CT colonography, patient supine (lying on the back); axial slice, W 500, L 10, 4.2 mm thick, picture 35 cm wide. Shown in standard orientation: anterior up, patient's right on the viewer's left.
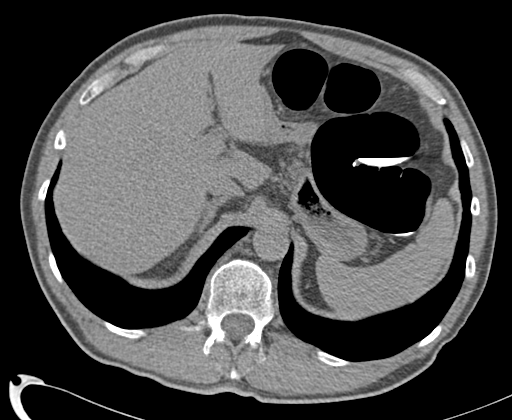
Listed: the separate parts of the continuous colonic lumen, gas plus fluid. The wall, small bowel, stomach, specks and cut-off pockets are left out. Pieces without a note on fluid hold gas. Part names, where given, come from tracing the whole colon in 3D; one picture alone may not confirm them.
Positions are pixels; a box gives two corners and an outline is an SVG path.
Height: about 13 cm above the top of the iliac crests. 3 separate pieces of colon lumen.
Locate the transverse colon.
On the patient's left, x1=273 y1=50 x2=325 y2=108, 3.4 cm wide; left colic (splenic) flexure running into the transverse colon, on the patient's left, x1=312 y1=114 x2=429 y2=236, 3.8 cm wide, about 5% fluid, tagged (960 HU), up to 7 mm deep, fluid at x1=360 y1=156 x2=405 y2=165 and x1=393 y1=231 x2=412 y2=236; on the patient's left, x1=325 y1=65 x2=378 y2=111, 3.0 cm wide.